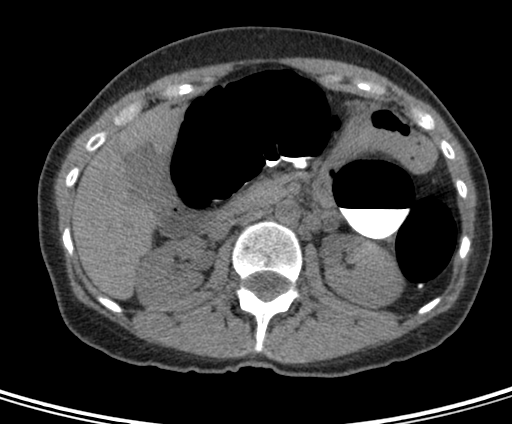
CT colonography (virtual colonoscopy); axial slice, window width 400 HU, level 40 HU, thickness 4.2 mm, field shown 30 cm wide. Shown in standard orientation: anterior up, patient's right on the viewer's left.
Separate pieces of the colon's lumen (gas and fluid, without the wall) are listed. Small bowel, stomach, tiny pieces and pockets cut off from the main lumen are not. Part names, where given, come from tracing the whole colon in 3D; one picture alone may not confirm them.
Boxes give (left top right bottom), outlines (x y x y ...) and points (x y), in pixels.
Patient supine (lying on the back): fluid settles along the posterior wall.
The slice lies about 10 cm above the top of the iliac crests. Colon lumen: 3 pieces.
1. Transverse colon running into the right colic (hepatic) flexure, across the midline: outline (266 73 294 74 321 94 327 121 331 123 334 119 337 126 328 131 315 157 302 165 287 160 268 165 267 155 261 150 262 163 256 158 250 160 258 171 226 196 211 196 178 186 172 166 193 104 214 89 227 93 230 85); 4.7 cm wide; a little fluid, tagged bright, near 540 HU, up to 7 mm deep, fluid at (267 154 315 165).
2. Transverse colon, on the patient's left: (335 162 412 237); 4.1 cm wide; fluid fills about 35%, contrast-tagged, about 940 HU, up to 19 mm deep, fluid at (340 205 407 237).
3. Descending colon, on the patient's left: (397 203 455 279); 3.2 cm wide; gas-filled, no fluid.